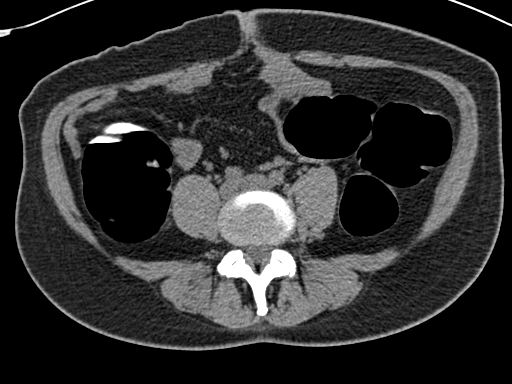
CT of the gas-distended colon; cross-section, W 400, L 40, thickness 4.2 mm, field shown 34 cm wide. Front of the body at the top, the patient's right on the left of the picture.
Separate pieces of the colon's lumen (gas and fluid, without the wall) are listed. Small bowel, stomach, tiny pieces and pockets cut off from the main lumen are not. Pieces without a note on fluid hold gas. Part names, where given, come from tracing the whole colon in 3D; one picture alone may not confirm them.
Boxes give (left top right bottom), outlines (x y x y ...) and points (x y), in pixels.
Position: prone (lying on the front), as the fluid layers on the front side.
The slice lies about 1 cm above the top of the iliac crests. Colon lumen: 4 pieces.
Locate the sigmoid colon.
On the patient's left, (286 98 369 157), 3.9 cm wide.
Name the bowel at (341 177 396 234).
Descending colon near the sigmoid colon, 3.4 cm wide.
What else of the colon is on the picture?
Ascending colon, on the patient's right, (83 124 169 239), 4.2 cm wide, fluid fills about 5%, tagged (570 HU), up to 8 mm deep, fluid at (120 124 144 135) and (91 137 119 144).
Transverse colon, on the patient's left, (359 105 449 185), 3.8 cm wide.